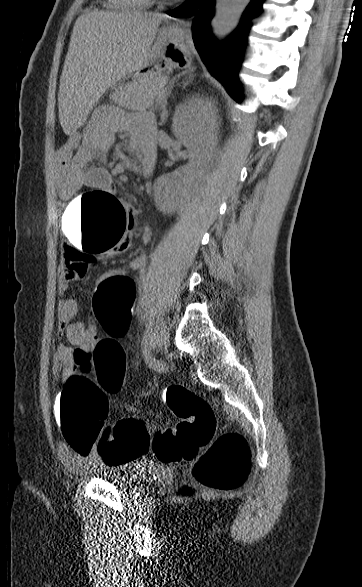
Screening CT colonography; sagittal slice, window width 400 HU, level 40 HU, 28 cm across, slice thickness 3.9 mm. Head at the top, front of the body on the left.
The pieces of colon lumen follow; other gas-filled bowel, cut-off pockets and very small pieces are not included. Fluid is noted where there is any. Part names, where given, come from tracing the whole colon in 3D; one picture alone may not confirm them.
Boxes give (left top right bottom), outlines (x y x y ...) and points (x y), in pixels.
Position: prone (face down), as the fluid layers on the front side.
The plane lies 2 cm left of the midline. The open lumen of the colon shows in 7 places.
Sigmoid colon at (55 378 106 454): 3.4 cm wide, fluid fills about 5%, tagged (780 HU), up to 5 mm deep, fluid at (55 392 61 423). Transverse colon at (62 192 124 251): 4.5 cm wide, 30% of it is fluid, contrast-tagged, about 730 HU, up to 18 mm deep, fluid at (62 194 84 248). Sigmoid colon at (93 278 134 334): 2.9 cm wide. Sigmoid colon at (94 340 124 390): 2.3 cm wide. Sigmoid colon at (99 420 148 464): 2.5 cm wide. Sigmoid colon at outline (176 386 183 388 208 407 214 419 214 428 205 444 195 445 195 452 189 459 181 454 179 459 163 460 153 446 156 438 168 430 175 437 178 434 178 425 185 422 193 424 197 418 194 413 179 416 168 404 167 391 170 387): 1.9 cm wide, gas-filled; some tagged residue lies along the wall. Rectum near the sigmoid colon at (195 435 248 488): 3.4 cm wide.